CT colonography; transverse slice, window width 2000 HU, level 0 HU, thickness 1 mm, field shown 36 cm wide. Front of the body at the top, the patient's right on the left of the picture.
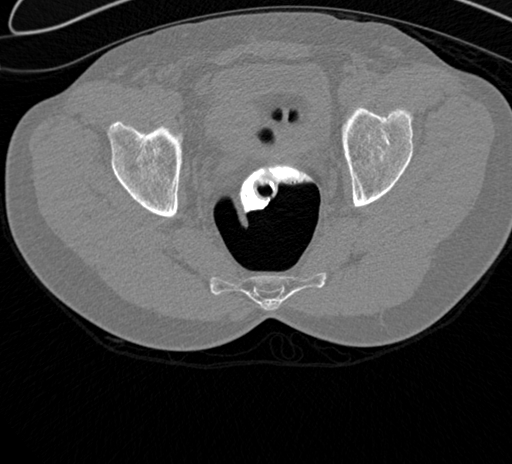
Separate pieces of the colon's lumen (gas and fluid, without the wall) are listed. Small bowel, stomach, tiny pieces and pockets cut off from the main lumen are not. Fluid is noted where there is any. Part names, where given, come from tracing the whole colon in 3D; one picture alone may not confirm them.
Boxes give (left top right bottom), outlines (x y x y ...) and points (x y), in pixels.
The fluid lies against the front wall of the bowel, so the patient is prone.
Level: about 10 cm below the iliac crests. The open lumen of the colon shows in one place.
1. Rectum, near the midline: outline (279 165 294 168 314 181 319 194 316 223 294 264 281 270 249 269 236 260 226 245 214 209 222 199 229 199 246 230 249 221 244 211 244 181 255 172 255 191 268 205 279 186 284 185 278 182); 4.4 cm wide; fluid fills about 15%, contrast-tagged, about 1700 HU, up to 30 mm deep, fluid at (278 165 314 185) and (244 172 267 213).